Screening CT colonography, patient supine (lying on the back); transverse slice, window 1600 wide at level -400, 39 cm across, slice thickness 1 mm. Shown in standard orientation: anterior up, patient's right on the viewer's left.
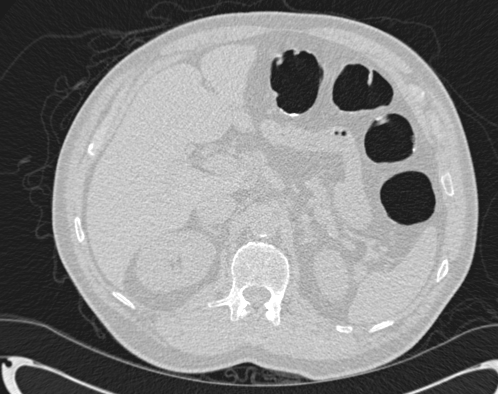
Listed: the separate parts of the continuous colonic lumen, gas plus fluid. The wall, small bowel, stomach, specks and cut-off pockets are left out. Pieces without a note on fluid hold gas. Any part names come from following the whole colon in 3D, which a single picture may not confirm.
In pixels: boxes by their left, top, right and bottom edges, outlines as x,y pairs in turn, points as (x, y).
Level: about 11 cm above the iliac crests. The open lumen of the colon shows in 4 places.
Transverse colon, on the patient's left, at (l=271, t=50, r=322, b=112): 3.4 cm wide, gas-filled; some tagged residue lies along the wall. Transverse colon, on the patient's left, at (l=333, t=65, r=392, b=110): 2.8 cm wide. Transverse colon near the left colic (splenic) flexure, on the patient's left, at (l=365, t=114, r=412, b=161): 3.0 cm wide. Descending colon near the left colic (splenic) flexure, on the patient's left, at (l=381, t=172, r=434, b=224): 3.9 cm wide.